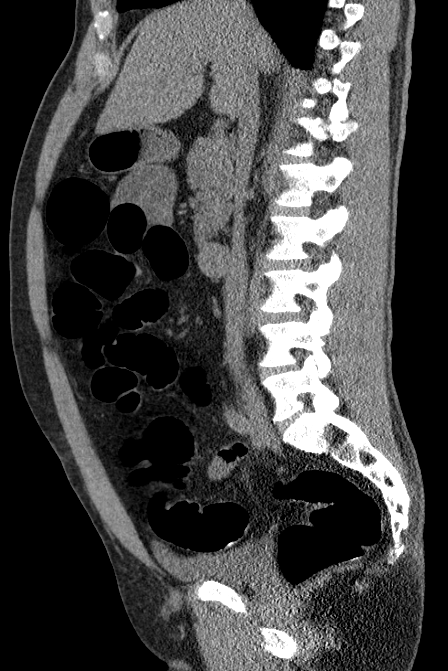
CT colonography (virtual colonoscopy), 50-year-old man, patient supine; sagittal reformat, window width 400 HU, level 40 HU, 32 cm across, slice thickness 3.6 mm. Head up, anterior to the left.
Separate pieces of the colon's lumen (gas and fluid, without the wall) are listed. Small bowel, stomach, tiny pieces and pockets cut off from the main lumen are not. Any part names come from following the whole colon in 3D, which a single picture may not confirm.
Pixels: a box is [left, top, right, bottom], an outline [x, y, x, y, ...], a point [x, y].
The plane lies 3 cm right of the midline. The open lumen of the colon shows in 4 places.
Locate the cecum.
[144, 418, 195, 476], 3.0 cm wide, a trace of fluid.
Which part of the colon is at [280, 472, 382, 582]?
Rectum near the sigmoid colon, 3.4 cm wide, a trace of fluid.
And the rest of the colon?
Transverse colon, [48, 180, 107, 244], 3.5 cm wide, gas only.
Sigmoid colon, [152, 502, 246, 550], 2.7 cm wide, gas-filled, no fluid.